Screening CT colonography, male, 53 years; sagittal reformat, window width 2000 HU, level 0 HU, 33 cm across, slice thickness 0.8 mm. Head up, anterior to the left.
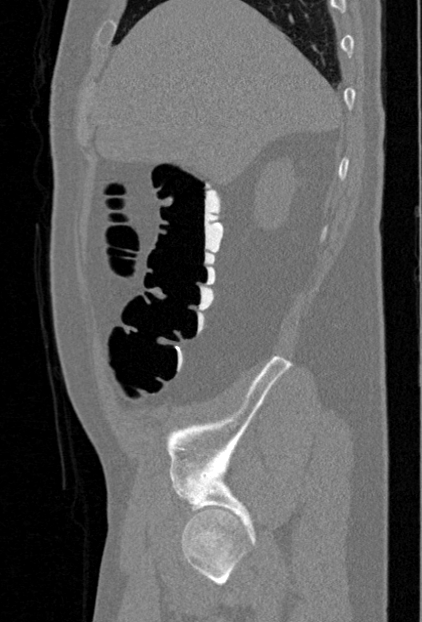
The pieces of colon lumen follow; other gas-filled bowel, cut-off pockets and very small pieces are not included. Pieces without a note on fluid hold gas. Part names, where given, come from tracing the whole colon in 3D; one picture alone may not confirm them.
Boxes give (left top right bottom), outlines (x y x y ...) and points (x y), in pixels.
The fluid lies against the posterior wall of the bowel, so the patient is supine (face up).
The plane lies 10 cm right of the midline. Colon lumen: 6 pieces.
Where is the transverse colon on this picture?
(105 183 124 194), 0.9 cm wide; (106 225 138 250), 1.8 cm wide; (108 199 121 208), 0.7 cm wide; outline (109 248 114 248 135 255 119 256 120 258 133 261 133 264 131 265 133 271 131 274 124 276 120 275 114 270 110 260 111 255 108 253), 1.3 cm wide; (111 214 125 221), 0.6 cm wide.
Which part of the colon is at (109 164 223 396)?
Ascending colon near the right colic (hepatic) flexure, 4.2 cm wide, about 15% fluid, tagged bright, near 810 HU, up to 16 mm deep, fluid at (203 185 223 262), (204 266 216 283), (197 286 212 308), (196 312 203 334) and (172 344 182 371).